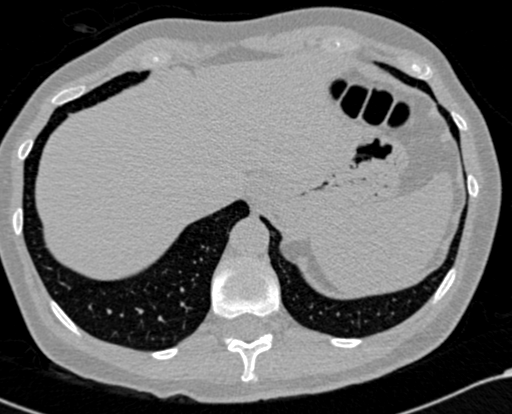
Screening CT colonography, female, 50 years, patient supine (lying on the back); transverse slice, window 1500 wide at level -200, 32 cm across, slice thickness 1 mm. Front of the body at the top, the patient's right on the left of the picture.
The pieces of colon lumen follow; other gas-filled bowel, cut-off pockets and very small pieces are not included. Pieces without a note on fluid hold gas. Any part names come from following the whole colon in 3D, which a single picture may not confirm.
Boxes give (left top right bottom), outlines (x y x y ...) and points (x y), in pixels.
Level: about 18 cm above the iliac crests. 4 separate pieces of colon lumen.
Left colic (splenic) flexure, on the patient's left, at (331 81 345 98): 0.7 cm wide. Left colic (splenic) flexure, on the patient's left, at outline (353 86 357 86 366 90 364 99 355 117 352 117 345 112 341 105 343 98 349 89): 1.2 cm wide. Left colic (splenic) flexure, on the patient's left, at (364 90 392 124): 1.3 cm wide. Left colic (splenic) flexure, on the patient's left, at (388 103 408 126): 0.9 cm wide.